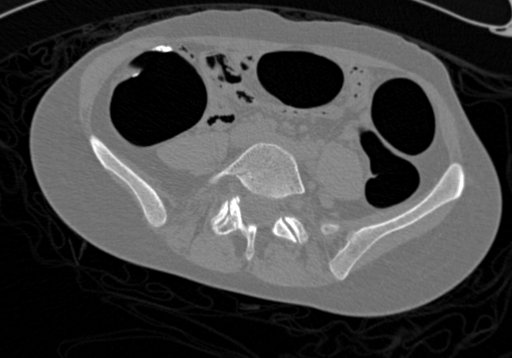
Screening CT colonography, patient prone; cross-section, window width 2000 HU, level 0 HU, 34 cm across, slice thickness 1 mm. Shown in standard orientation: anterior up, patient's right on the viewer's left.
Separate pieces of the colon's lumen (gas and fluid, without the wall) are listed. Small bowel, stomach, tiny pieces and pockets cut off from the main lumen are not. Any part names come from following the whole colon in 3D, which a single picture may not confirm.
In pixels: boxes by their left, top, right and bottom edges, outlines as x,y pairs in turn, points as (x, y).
Height: about 2 cm below the iliac crests. 4 separate pieces of colon lumen.
1. Ascending colon near the cecum, on the patient's right: (l=110, t=46, r=206, b=145); 4.8 cm wide; under 5% fluid, contrast-tagged, about 980 HU, up to 5 mm deep, fluid at (l=152, t=46, r=172, b=52).
2. Transverse colon, near the midline: (l=257, t=52, r=342, b=107); 3.6 cm wide; gas-filled, no fluid.
3. Junction of the sigmoid and descending colon, on the patient's left: outline (368,131,372,132,393,155,411,164,418,175,417,186,407,197,383,207,373,205,366,196,367,182,378,175,373,173,370,157,361,143,361,134); 2.6 cm wide; gas-filled, no fluid.
4. Transverse colon, on the patient's left: (l=372, t=79, r=434, b=154); 3.8 cm wide; no fluid.